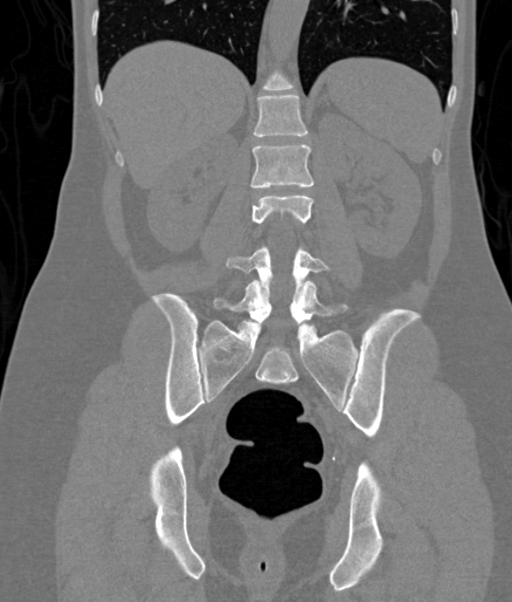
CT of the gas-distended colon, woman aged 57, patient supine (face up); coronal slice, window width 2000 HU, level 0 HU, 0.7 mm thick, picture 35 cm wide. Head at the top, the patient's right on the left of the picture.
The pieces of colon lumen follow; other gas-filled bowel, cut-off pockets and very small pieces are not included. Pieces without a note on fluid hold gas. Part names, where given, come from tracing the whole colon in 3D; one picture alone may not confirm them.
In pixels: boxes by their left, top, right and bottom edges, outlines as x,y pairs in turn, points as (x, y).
One piece of colon lumen.
1. Rectum near the sigmoid colon, across the midline: (l=219, t=390, r=322, b=517); 4.8 cm wide.